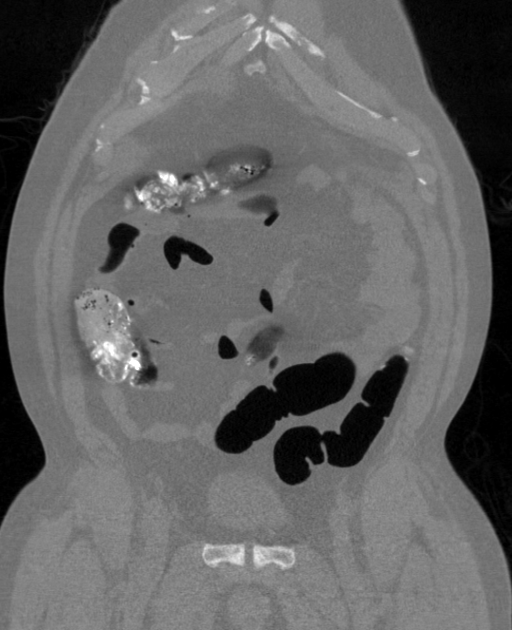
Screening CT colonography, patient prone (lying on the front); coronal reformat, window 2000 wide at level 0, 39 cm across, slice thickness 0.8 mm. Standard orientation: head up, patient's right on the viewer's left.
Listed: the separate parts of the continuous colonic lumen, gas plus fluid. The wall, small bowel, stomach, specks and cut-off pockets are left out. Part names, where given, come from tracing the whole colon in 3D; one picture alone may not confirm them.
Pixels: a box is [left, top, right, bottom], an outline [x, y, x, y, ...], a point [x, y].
Colon lumen: 4 pieces.
Colon, on the patient's right, at outline [88, 289, 106, 290, 124, 304, 131, 319, 128, 327, 141, 338, 141, 349, 149, 368, 154, 369, 147, 383, 124, 379, 111, 381, 98, 373, 99, 360, 92, 358, 95, 348, 83, 340, 75, 305, 77, 295]: 3.7 cm wide, fluid-filled, almost no gas, tagged bright, near 240 HU. Colon, on the patient's right, at outline [232, 151, 254, 151, 264, 158, 266, 166, 245, 168, 248, 176, 234, 179, 230, 184, 209, 187, 194, 200, 185, 200, 181, 206, 156, 211, 140, 208, 145, 203, 139, 200, 136, 192, 142, 189, 150, 176, 171, 172, 178, 183, 184, 183, 190, 178, 206, 183, 209, 179, 207, 174, 214, 169, 216, 159]: 2.7 cm wide, part gas, part fluid. Colon, near the midline, at outline [330, 355, 343, 356, 353, 367, 352, 382, 340, 399, 305, 414, 282, 415, 263, 436, 240, 452, 222, 449, 216, 440, 218, 428, 253, 390, 264, 386, 276, 393, 274, 381, 282, 371, 314, 364]: 3.7 cm wide, gas-filled, no fluid. Colon, on the patient's left, at outline [396, 357, 405, 364, 400, 385, 388, 415, 382, 417, 361, 457, 349, 465, 331, 463, 327, 446, 321, 440, 318, 444, 322, 461, 314, 463, 306, 455, 308, 475, 294, 483, 283, 480, 276, 469, 274, 454, 281, 437, 296, 427, 313, 427, 321, 436, 327, 432, 340, 435, 344, 420, 357, 404, 371, 405, 362, 396, 368, 382]: 2.6 cm wide, no fluid.